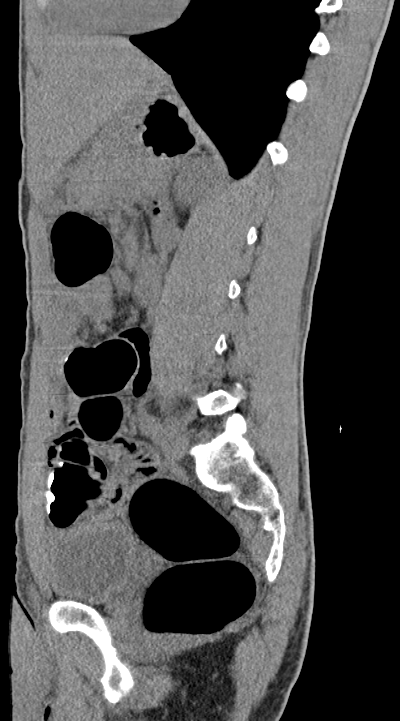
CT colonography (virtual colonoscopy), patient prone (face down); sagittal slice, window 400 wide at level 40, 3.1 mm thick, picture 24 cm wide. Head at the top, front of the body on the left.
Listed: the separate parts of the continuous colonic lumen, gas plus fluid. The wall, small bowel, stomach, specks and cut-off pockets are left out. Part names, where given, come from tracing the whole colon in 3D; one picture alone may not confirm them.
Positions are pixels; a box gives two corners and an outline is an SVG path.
The plane lies 3 cm left of the midline. 7 separate pieces of colon lumen.
1. Sigmoid colon: outline M65 464L82 469L89 482L88 485L93 491L82 499V506L72 521L58 524L53 521L50 517L51 512L47 510L53 504L48 500V494L53 492L52 486L49 485V477L52 473L55 475L58 469L68 471L69 468Z; 2.2 cm wide; 5% of it is fluid, contrast-tagged, about 1350 HU, up to 5 mm deep, fluid at x1=49 y1=473 x2=54 y2=485 and x1=48 y1=492 x2=55 y2=502.
2. Transverse colon: x1=52 y1=214 x2=111 y2=283; 3.3 cm wide; no fluid.
3. Sigmoid colon: x1=62 y1=443 x2=86 y2=462; 0.9 cm wide; gas-filled, no fluid.
4. Sigmoid colon: x1=66 y1=342 x2=135 y2=394; 2.8 cm wide; filled with gas.
5. Sigmoid colon: x1=80 y1=399 x2=120 y2=438; 2.2 cm wide; filled with gas.
6. Rectosigmoid region: x1=131 y1=481 x2=237 y2=560; 4.0 cm wide; filled with gas.
7. Rectum: x1=146 y1=563 x2=253 y2=631; 4.1 cm wide; gas-filled, no fluid.